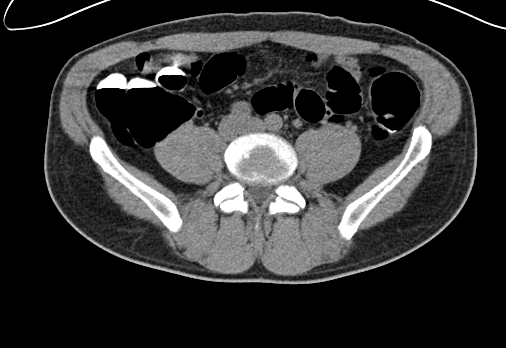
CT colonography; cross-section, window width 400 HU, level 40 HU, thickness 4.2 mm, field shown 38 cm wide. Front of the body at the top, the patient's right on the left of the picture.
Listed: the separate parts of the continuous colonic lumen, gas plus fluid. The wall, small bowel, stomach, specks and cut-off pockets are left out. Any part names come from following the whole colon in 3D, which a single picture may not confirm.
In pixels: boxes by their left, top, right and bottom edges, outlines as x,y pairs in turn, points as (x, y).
Position: prone, as the fluid layers on the anterior side.
Level: about 2 cm below the iliac crests. 3 separate pieces of colon lumen.
| Part | Side | Place | Width | Content |
| --- | --- | --- | --- | --- |
| cecum | on the patient's right | outline (113,74,121,75,126,82,140,79,155,84,161,91,192,106,192,113,148,145,140,143,125,124,123,130,130,138,125,142,97,99,98,86) | 3.7 cm | about 15% fluid, contrast-tagged, about 960 HU, up to 13 mm deep, fluid at (l=98, t=74, r=156, b=90) |
| sigmoid-descending junction | on the patient's left | (l=372, t=74, r=418, b=116) | 2.8 cm | filled with gas |
| sigmoid-descending junction | on the patient's left | (l=379, t=119, r=402, b=128) | 0.6 cm | filled with gas |